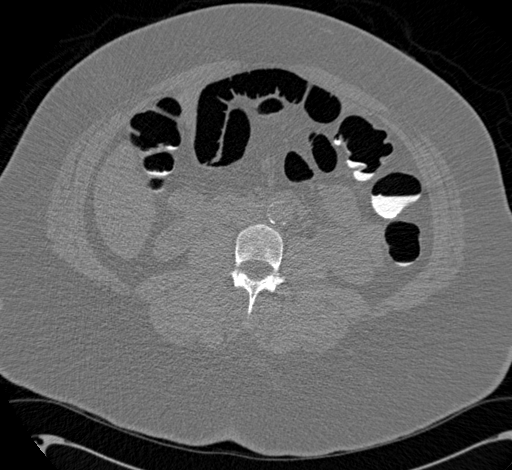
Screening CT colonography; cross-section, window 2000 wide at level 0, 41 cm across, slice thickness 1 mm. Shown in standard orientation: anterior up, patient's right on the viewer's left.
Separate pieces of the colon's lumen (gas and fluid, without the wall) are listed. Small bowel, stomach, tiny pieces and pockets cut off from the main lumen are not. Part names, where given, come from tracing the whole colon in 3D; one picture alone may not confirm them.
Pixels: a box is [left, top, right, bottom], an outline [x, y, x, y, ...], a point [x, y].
Patient supine (face up): fluid settles along the back wall.
Height: about 5 cm above the top of the iliac crests. The open lumen of the colon shows in 7 places.
Loop of colon, on the patient's right, at [131, 111, 179, 149]: 2.3 cm wide, a little fluid, contrast-tagged, about 710 HU, up to 5 mm deep, fluid at [167, 144, 175, 149]. Loop of colon, on the patient's right, at [144, 153, 173, 174]: 1.7 cm wide, about 20% fluid, tagged (780 HU), up to 5 mm deep, fluid at [147, 169, 169, 174]. Loop of colon, on the patient's right, at [150, 182, 167, 195]: 0.4 cm wide, both gas and fluid. Loop of colon, on the patient's right, at outline [164, 98, 170, 98, 178, 104, 180, 109, 179, 114, 177, 115, 168, 112, 157, 105]: 1.1 cm wide, gas-filled, no fluid. Loop of colon, on the patient's left, at outline [350, 116, 360, 117, 374, 130, 383, 131, 385, 137, 382, 143, 391, 146, 388, 154, 378, 158, 379, 165, 372, 172, 373, 175, 366, 179, 359, 179, 354, 174, 358, 161, 355, 165, 347, 162, 353, 153, 347, 146, 349, 139, 347, 137, 345, 139, 339, 133, 337, 136, 339, 143, 334, 143, 342, 122]: 2.6 cm wide, fluid fills about 15%, tagged (940 HU), up to 14 mm deep, fluid at [334, 137, 339, 144], [347, 159, 356, 165] and [354, 162, 373, 179]. Loop of colon, on the patient's left, at [372, 173, 420, 219]: 2.9 cm wide, fluid fills about 50%, contrast-tagged, about 960 HU, up to 22 mm deep, fluid at [373, 193, 419, 219]. Loop of colon, on the patient's left, at [385, 222, 418, 266]: 2.3 cm wide, 5% of it is fluid, tagged bright, near 480 HU, up to 5 mm deep, fluid at [396, 261, 412, 266].